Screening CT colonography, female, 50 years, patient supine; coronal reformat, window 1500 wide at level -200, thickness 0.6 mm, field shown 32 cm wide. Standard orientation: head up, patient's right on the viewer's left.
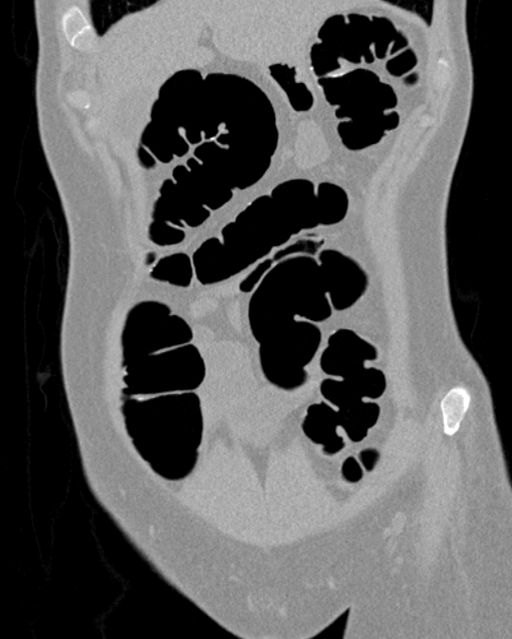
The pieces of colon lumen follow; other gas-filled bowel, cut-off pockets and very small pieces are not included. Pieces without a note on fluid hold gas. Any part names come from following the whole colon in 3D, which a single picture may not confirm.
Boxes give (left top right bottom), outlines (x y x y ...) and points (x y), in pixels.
The open lumen of the colon shows in 13 places.
Cecum near the ascending colon, on the patient's right, at (123 302 204 394): 2.9 cm wide. Cecum, on the patient's right, at (123 393 201 479): 4.3 cm wide. Ascending colon near the hepatic flexure, on the patient's right, at (139 148 154 166): 0.6 cm wide. Transverse colon running into the hepatic flexure, on the patient's right, at outline (182 70 197 71 202 80 223 74 254 84 270 103 277 137 258 179 230 188 230 197 216 208 202 203 208 216 197 225 165 220 183 238 159 244 150 230 164 182 177 183 177 166 190 172 190 158 203 164 194 153 200 145 230 147 217 139 229 133 224 121 208 138 201 129 197 142 190 142 179 125 187 150 172 153 168 161 142 142 160 89): 3.3 cm wide. Transverse colon, on the patient's right, at (152 254 191 285): 1.8 cm wide. Transverse colon, across the midline, at outline (291 180 309 181 315 196 325 182 340 187 347 202 344 215 335 222 301 227 228 277 200 281 193 256 204 242 217 239 223 245 223 228 234 223 255 200 261 196 271 198 277 186): 3.0 cm wide. Sigmoid colon, on the patient's left, at outline (327 250 351 260 365 277 364 287 351 304 341 309 333 304 331 293 325 291 330 311 325 318 314 320 298 313 292 316 296 323 313 325 319 332 319 341 302 366 303 380 286 388 272 382 263 369 261 343 250 323 250 301 276 265 304 256 320 267 320 256): 3.5 cm wide. Sigmoid colon, on the patient's left, at outline (343 329 374 349 374 357 364 359 362 366 380 371 384 388 376 397 360 398 363 403 378 407 376 419 365 435 353 440 337 424 334 431 341 437 342 445 337 451 328 452 324 444 305 433 303 425 309 407 314 404 323 403 335 412 340 410 324 396 321 386 327 379 344 378 327 373 321 358 330 345 331 335): 2.3 cm wide. Splenic flexure, on the patient's left, at outline (350 14 363 15 370 22 373 17 385 18 406 44 391 53 395 42 391 40 387 43 384 55 379 58 375 42 371 41 368 45 371 61 367 61 363 54 359 56 359 61 339 55 336 57 337 68 317 74 311 52 314 45 323 41 319 37 320 29 334 15 341 15 343 22 349 24): 2.2 cm wide. Transverse colon near the splenic flexure, on the patient's left, at outline (357 69 371 71 380 83 389 85 395 104 385 107 382 114 387 116 395 112 397 123 393 128 384 129 378 141 361 148 350 148 343 142 338 126 352 119 347 115 336 115 340 105 331 104 319 79 341 78): 2.9 cm wide. Sigmoid colon, on the patient's left, at (343 458 361 481): 1.1 cm wide. Sigmoid colon, on the patient's left, at (361 450 376 468): 0.8 cm wide. Descending colon running into the splenic flexure, on the patient's left, at outline (407 50 410 50 412 52 415 59 415 63 411 68 399 74 398 76 397 74 391 73 387 68 387 62): 1.1 cm wide.